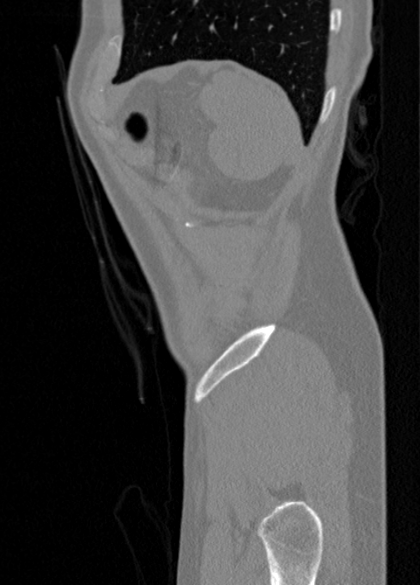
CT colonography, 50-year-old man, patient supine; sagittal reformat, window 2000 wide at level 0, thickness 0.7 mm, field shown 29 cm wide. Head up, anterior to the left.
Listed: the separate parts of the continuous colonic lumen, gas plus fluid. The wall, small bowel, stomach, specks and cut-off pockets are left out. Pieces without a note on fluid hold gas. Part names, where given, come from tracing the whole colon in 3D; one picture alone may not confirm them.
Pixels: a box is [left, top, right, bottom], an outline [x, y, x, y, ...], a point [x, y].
The plane lies 13 cm left of the midline. Colon lumen: one piece.
1. Transverse colon: [126, 113, 146, 139]; 1.3 cm wide.